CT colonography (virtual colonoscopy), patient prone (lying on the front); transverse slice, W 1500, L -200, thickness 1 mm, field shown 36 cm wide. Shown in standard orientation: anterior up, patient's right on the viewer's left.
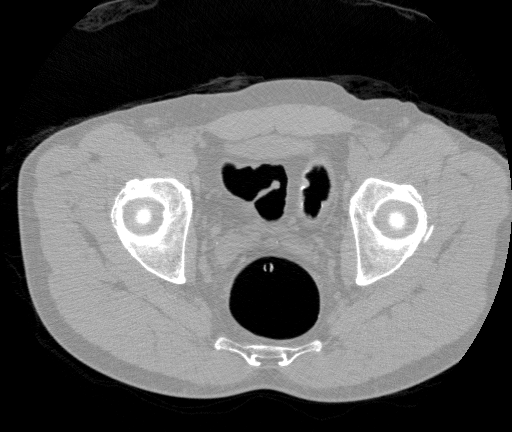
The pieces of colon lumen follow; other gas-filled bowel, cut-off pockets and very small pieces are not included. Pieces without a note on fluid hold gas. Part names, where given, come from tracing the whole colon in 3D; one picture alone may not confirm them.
In pixels: boxes by their left, top, right and bottom edges, outlines as x,y pairs in turn, points as (x, y).
Height: about 13 cm below the top of the iliac crests. 2 separate pieces of colon lumen.
1. Rectum, near the midline: (l=230, t=257, r=318, b=338); 5.5 cm wide.
2. Sigmoid colon, on the patient's left: outline (316,168,317,171,321,168,325,171,329,186,326,197,319,201,319,208,316,214,313,216,305,211,304,202,306,196,304,190,310,186,310,180,307,175); 1.4 cm wide; gas-filled; some tagged residue lies along the wall.